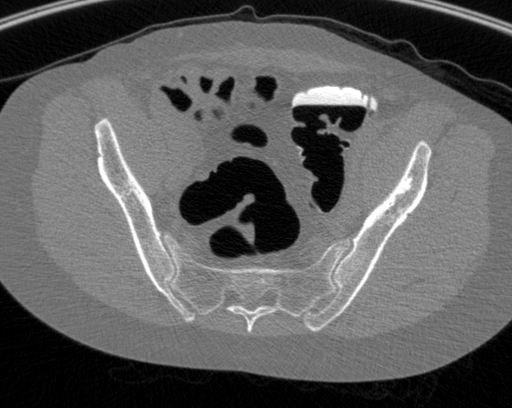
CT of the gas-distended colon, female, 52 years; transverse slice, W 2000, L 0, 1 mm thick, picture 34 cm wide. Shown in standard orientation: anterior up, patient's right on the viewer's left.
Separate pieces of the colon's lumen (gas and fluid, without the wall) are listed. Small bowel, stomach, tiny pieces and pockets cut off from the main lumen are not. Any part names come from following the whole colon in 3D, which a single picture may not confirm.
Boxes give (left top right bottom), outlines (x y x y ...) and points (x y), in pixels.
Patient prone: fluid settles along the anterior wall.
Height: about 8 cm below the top of the iliac crests. The open lumen of the colon shows in 3 places.
1. Sigmoid colon, near the midline: outline (239 157 262 162 281 185 284 200 298 222 296 237 288 246 268 251 256 248 254 222 240 219 246 207 256 201 252 192 243 194 223 213 199 223 182 215 180 201 188 187 206 181 221 164); 2.9 cm wide; gas-filled, no fluid.
2. Sigmoid colon, near the midline: outline (224 228 229 228 237 232 237 234 245 241 246 244 248 244 251 249 253 249 253 251 243 253 239 252 235 256 217 254 213 250 210 243 213 240 212 236); 1.8 cm wide; no fluid.
3. Sigmoid colon, on the patient's left: outline (322 86 350 87 367 96 367 107 354 129 341 127 340 115 333 122 326 112 316 116 324 123 324 127 315 130 317 135 333 135 347 143 337 145 341 148 338 154 342 160 342 182 337 200 326 211 312 194 319 177 305 166 305 149 292 135 295 128 307 126 304 120 294 116 296 94); 2.1 cm wide; 30% of it is fluid, contrast-tagged, about 920 HU, up to 16 mm deep, fluid at (293 86 367 109).